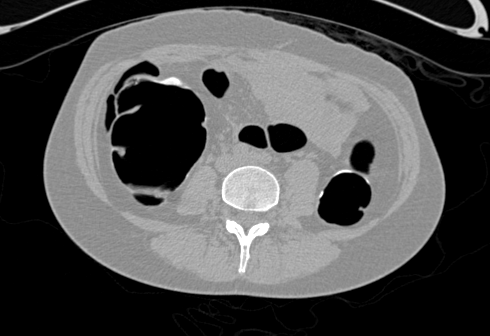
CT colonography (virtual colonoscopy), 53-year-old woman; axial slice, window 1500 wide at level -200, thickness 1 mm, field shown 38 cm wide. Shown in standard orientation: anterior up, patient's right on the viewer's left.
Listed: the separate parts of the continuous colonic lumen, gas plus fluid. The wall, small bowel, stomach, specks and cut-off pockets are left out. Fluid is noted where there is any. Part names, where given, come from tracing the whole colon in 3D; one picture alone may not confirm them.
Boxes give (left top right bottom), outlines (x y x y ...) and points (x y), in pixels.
Patient prone (face down): fluid settles along the front wall.
Height: about 1 cm above the top of the iliac crests. Colon lumen: 4 pieces.
Stretch from the ascending colon to the cecum, on the patient's right, at (112 78 205 189): 6.0 cm wide, under 5% fluid, tagged (520 HU), up to 9 mm deep, fluid at (157 78 183 88). Ascending colon, on the patient's right, at (136 195 160 204): 0.7 cm wide. Descending colon, on the patient's left, at (318 173 370 224): 3.0 cm wide, gas-filled; some tagged residue lies along the wall. Sigmoid-descending junction, on the patient's left, at (351 142 373 171): 1.6 cm wide.